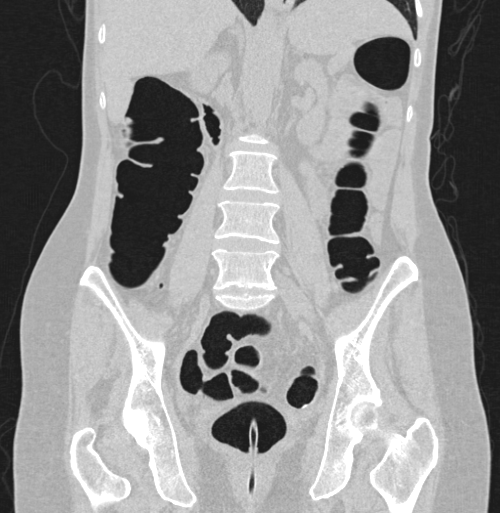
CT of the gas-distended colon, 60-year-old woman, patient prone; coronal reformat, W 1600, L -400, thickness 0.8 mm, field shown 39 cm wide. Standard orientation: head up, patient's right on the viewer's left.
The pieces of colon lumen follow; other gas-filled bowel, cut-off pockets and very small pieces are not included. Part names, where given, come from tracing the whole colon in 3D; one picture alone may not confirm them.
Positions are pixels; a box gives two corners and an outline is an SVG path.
Colon lumen: 12 pieces.
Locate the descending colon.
On the patient's left, x1=329 y1=189 x2=366 y2=233, 2.7 cm wide, no fluid; on the patient's left, x1=336 y1=164 x2=365 y2=186, 1.7 cm wide, gas only; on the patient's left, x1=350 y1=132 x2=371 y2=156, 1.3 cm wide, no fluid; on the patient's left, outline M370 106V108L376 113L375 116L378 120L376 129L370 130L354 125L351 122L352 116L357 113L367 114V111Z, 1.2 cm wide, gas only.
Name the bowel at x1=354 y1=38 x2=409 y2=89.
Left colic (splenic) flexure, 3.8 cm wide, filled with gas.
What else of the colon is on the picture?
Stretch from the right colic (hepatic) flexure to the cecum-ascending junction, on the patient's right, outline M145 77L165 83L194 104L197 116L189 121L198 123L201 141L195 151L203 162L199 173L189 174L197 179L195 186L187 190L191 200L176 215L181 220L178 227L166 234L167 239L161 244L163 255L145 281L129 287L120 284L110 269L115 252L110 240L116 197H124L118 189L117 169L125 160L151 168L152 163L130 157L131 148L158 144L165 139L131 138L134 122L126 114L136 82Z, 4.7 cm wide, filled with gas.
Sigmoid colon, near the midline, outline M222 312H232L239 317L255 315L264 320L268 329L263 333H248L238 339L227 333L225 338L231 344L223 353L227 358L221 366L212 368L204 358L206 350L203 348L201 340L212 317Z, 1.9 cm wide, gas-filled, no fluid.
Rectum, near the midline, outline M247 402L269 405L284 422V434L266 451L258 450L259 432L254 417L248 427L247 451L217 439L212 433L213 425L220 417Z, 2.5 cm wide, gas only.
Sigmoid colon, near the midline, outline M232 371H238L249 376L257 383L256 388L251 391L244 392L238 385H235L233 383Z, 1.2 cm wide, gas-filled, no fluid.
Sigmoid colon, near the midline, x1=235 y1=346 x2=258 y2=366, 1.4 cm wide, gas-filled, no fluid.
Sigmoid colon, on the patient's left, x1=287 y1=375 x2=316 y2=407, 1.8 cm wide, gas only.
Sigmoid-descending junction, on the patient's left, outline M335 238L364 239L372 249V252L367 253L364 257L366 259L375 257L378 260V265L369 270L366 276L368 280L356 291L346 290L343 283L357 282L358 279L352 275L337 278L336 270L344 266L341 262L335 265L331 264L328 243Z, 2.3 cm wide, no fluid.